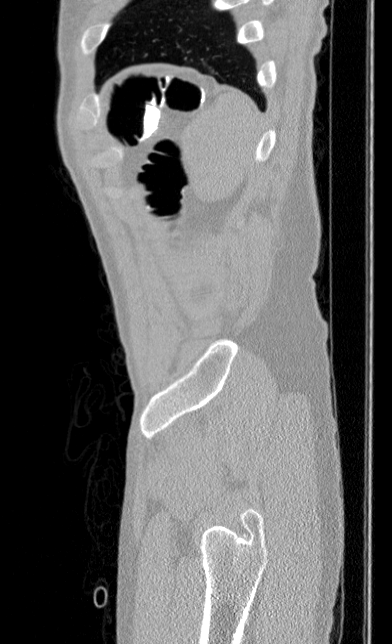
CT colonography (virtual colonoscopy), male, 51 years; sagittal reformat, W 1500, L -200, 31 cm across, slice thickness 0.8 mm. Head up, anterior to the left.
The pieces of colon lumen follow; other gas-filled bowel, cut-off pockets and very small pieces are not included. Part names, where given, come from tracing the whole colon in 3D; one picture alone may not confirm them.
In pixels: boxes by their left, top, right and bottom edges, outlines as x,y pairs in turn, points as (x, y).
Patient supine: fluid settles along the back wall.
The plane lies 13 cm left of the midline. The open lumen of the colon shows in 3 places.
| Part | Place | Width | Content |
| --- | --- | --- | --- |
| left colic (splenic) flexure running into the transverse colon | (l=108, t=77, r=160, b=144) | 3.8 cm | fluid fills about 20%, contrast-tagged, about 1230 HU, up to 19 mm deep, fluid at (l=137, t=98, r=160, b=140) |
| descending colon | outline (164,140,169,140,178,148,179,164,186,183,179,190,181,197,177,211,159,215,153,212,156,208,147,201,147,197,153,191,147,189,146,184,138,179,138,175,145,171,142,167,144,165,155,163,148,158,150,154,168,155,154,148,157,143) | 2.8 cm | gas-filled, no fluid |
| left colic (splenic) flexure | (l=165, t=78, r=199, b=110) | 2.2 cm | gas-filled; some tagged residue lies along the wall |